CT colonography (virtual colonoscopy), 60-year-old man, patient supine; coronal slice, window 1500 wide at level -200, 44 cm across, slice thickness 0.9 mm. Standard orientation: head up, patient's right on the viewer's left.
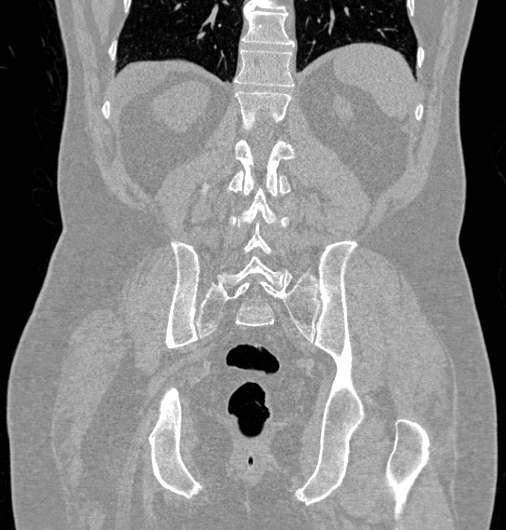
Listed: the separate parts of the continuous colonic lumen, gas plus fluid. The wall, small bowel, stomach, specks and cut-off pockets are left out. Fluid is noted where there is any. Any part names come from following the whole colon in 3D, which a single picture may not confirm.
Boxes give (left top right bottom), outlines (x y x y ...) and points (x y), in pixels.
Colon lumen: 2 pieces.
1. Rectum near the sigmoid colon, near the midline: (227 345 278 372); 2.0 cm wide.
2. Rectum, near the midline: (228 383 268 435); 2.9 cm wide.